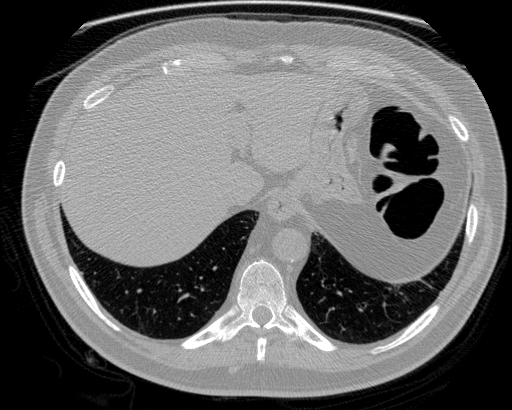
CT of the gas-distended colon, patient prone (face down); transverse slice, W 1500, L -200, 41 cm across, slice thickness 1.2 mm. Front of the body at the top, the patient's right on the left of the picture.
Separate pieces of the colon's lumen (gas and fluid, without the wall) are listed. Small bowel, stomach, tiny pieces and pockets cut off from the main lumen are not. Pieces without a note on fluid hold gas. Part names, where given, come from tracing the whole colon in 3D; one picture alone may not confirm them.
Pixels: a box is [left, top, right, bottom], an outline [x, y, x, y, ...], a point [x, y].
The slice lies about 24 cm above the iliac crests. Colon lumen: 3 pieces.
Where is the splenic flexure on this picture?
On the patient's left, outline [392, 106, 396, 107, 393, 110, 395, 112, 411, 115, 419, 126, 419, 142, 430, 135, 436, 143, 437, 152, 426, 156, 427, 160, 437, 161, 435, 169, 430, 173, 407, 174, 386, 167, 384, 164, 387, 162, 399, 161, 389, 156, 391, 152, 398, 150, 390, 142, 381, 145, 377, 156, 370, 151, 371, 130, 375, 122, 373, 117, 383, 108], 2.6 cm wide; on the patient's left, [373, 175, 391, 192], 1.1 cm wide; on the patient's left, outline [422, 179, 433, 179, 440, 184, 443, 192, 442, 201, 428, 227, 421, 234, 413, 238, 399, 236, 384, 218, 390, 200, 385, 201, 379, 210, 377, 203], 3.6 cm wide.